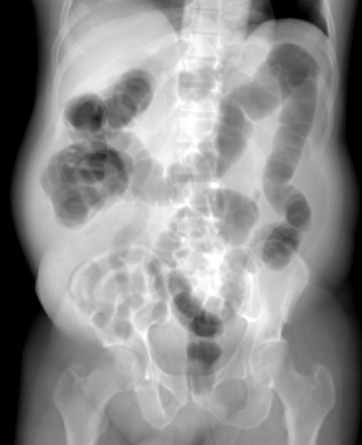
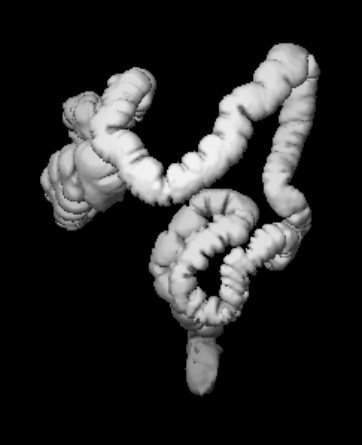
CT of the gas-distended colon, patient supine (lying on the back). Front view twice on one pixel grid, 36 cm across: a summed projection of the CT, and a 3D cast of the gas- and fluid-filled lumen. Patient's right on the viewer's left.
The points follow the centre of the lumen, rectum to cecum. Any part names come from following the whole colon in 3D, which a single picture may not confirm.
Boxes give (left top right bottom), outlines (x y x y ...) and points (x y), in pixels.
Rectum: (200 387), (203 356), (203 326), (209 326).
Rectosigmoid region: (209 326), (190 318), (181 298).
Sigmoid colon: (181 298), (159 266), (178 234), (202 203), (239 206), (230 227), (198 248), (180 281), (197 308), (229 308).
Junction of the sigmoid and descending colon: (229 308), (236 273), (264 246), (279 237).
Descending colon: (279 237), (283 254), (281 239), (298 215), (284 198), (278 167), (289 137), (298 100), (301 81).
Left colic (splenic) flexure: (301 81), (286 57), (272 84).
Transverse colon: (272 84), (246 100), (231 130), (214 162), (181 184), (145 180), (121 152), (108 122), (125 89), (135 93), (118 115), (92 123).
Right colic (hepatic) flexure: (92 123), (84 111), (85 130).
Ascending colon: (85 130), (83 169).
Upper cecum or lowest ascending colon: (83 169), (83 203), (70 200), (80 180).
Cecum: (80 180), (103 172).
Length along the centre, lowest rectum to cecum: 173 cm. It holds 1,410 mL of gas and 40 mL of fluid. Widest in the cecum, 3.7 cm. The splenic flexure is 18 cm and the hepatic flexure 13 cm above the iliac crests. A sigmoid loop reaches 4 cm above the iliac crests.